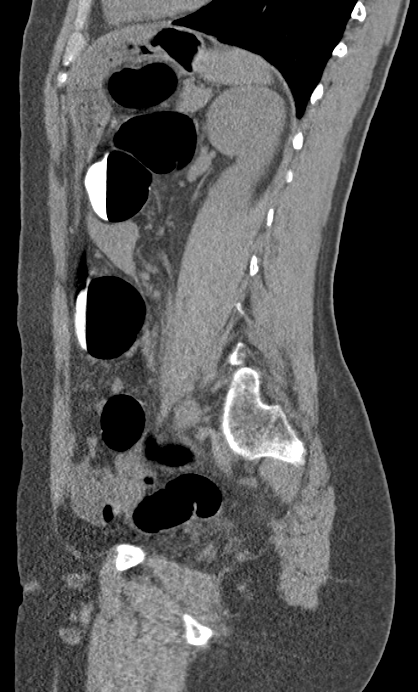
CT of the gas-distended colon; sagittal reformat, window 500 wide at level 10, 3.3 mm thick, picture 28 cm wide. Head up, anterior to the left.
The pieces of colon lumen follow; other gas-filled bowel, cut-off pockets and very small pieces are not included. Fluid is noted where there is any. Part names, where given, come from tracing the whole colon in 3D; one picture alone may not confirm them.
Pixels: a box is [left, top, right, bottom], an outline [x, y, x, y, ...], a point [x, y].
The fluid lies against the anterior wall of the bowel, so the patient is prone (face down).
The plane lies 4 cm left of the midline. 5 separate pieces of colon lumen.
| Part | Place | Width | Content |
| --- | --- | --- | --- |
| colonic loop | [75, 277, 142, 358] | 4.3 cm | fluid fills about 15%, tagged (420 HU), up to 11 mm deep, fluid at [75, 282, 90, 349] |
| colonic loop | [85, 152, 148, 220] | 3.9 cm | 30% of it is fluid, tagged bright, near 790 HU, up to 16 mm deep, fluid at [85, 156, 109, 219] |
| colonic loop | [102, 395, 142, 449] | 2.6 cm | gas |
| colonic loop | [110, 66, 174, 105] | 2.3 cm | gas |
| colonic loop | [116, 113, 194, 172] | 3.3 cm | gas |